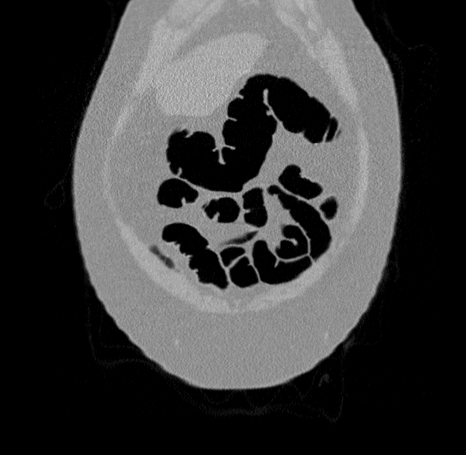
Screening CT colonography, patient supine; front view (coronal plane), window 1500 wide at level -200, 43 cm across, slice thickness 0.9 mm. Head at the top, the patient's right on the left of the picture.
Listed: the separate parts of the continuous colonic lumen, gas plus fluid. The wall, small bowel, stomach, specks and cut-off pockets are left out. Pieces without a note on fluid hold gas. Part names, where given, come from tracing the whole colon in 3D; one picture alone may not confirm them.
In pixels: boxes by their left, top, right and bottom edges, outlines as x,y pairs in turn, points as (x, y).
One piece of colon lumen.
| Part | Side | Place | Width |
| --- | --- | --- | --- |
| transverse colon | across the midline | outline (260,75,288,79,314,98,336,122,332,137,327,139,329,125,315,142,304,129,288,130,269,104,266,87,262,103,275,128,258,172,240,190,195,184,180,176,180,166,173,172,167,149,176,132,186,132,184,138,209,134,211,151,226,163,223,148,236,148,223,135,226,121,237,120,229,116,229,104,243,99,240,91,248,79) | 3.7 cm |